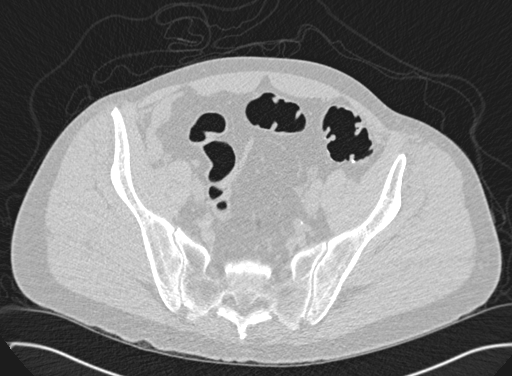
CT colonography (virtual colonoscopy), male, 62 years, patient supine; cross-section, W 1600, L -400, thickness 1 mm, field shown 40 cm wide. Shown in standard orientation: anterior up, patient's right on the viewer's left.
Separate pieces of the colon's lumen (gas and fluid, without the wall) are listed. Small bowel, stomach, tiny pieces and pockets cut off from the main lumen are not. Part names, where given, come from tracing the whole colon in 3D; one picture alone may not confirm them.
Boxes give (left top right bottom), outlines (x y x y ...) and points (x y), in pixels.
Level: about 9 cm below the iliac crests. 2 separate pieces of colon lumen.
1. Sigmoid colon, near the midline: outline (265 93 273 95 271 100 275 104 279 100 295 104 298 108 294 113 294 119 296 120 302 115 304 118 303 127 294 131 275 130 278 126 275 120 268 128 262 127 258 123 253 124 247 116 247 106 251 101 258 99); 2.1 cm wide; gas only.
2. Sigmoid colon, on the patient's left: outline (331 107 349 111 354 118 358 116 360 120 353 124 353 135 357 136 364 128 370 141 367 150 371 150 371 152 357 159 355 159 354 153 350 153 348 159 344 158 342 160 336 160 331 156 327 146 336 139 336 135 331 133 327 137 331 128 329 125 325 129 323 128 324 119); 1.9 cm wide; filled with gas.
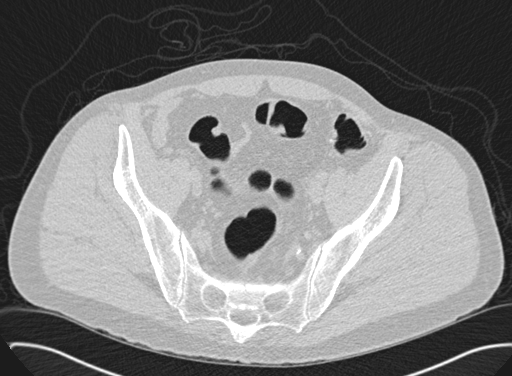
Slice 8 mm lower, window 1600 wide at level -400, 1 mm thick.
The open lumen of the colon shows in 6 places.
1. Sigmoid colon, near the midline: (225 209 275 256); 2.8 cm wide; filled with gas.
2. Sigmoid colon, near the midline: (251 172 269 187); 1.1 cm wide; filled with gas.
3. Sigmoid colon, near the midline: (256 104 267 123); 0.9 cm wide; filled with gas.
4. Sigmoid colon, on the patient's left: outline (280 101 286 102 304 114 306 119 300 130 302 134 294 137 288 136 283 123 279 122 278 124 270 124 276 104); 1.7 cm wide; gas-filled, no fluid.
5. Sigmoid colon, on the patient's left: (275 182 291 195); 0.8 cm wide; gas-filled, no fluid.
6. Sigmoid colon, on the patient's left: outline (342 114 344 115 344 121 351 119 356 125 360 133 359 137 362 138 361 142 364 143 364 145 361 147 347 146 342 150 343 151 340 151 336 147 339 135 335 127 335 123 339 116); 1.7 cm wide; gas only.
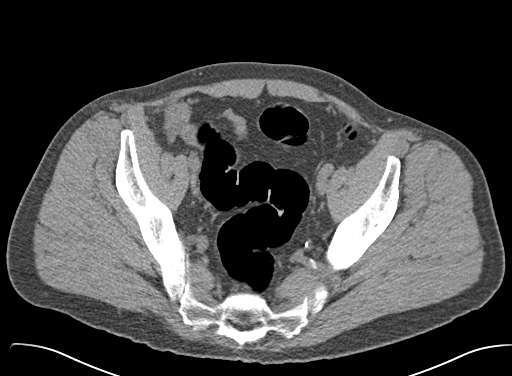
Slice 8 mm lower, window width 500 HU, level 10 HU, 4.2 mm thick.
2 separate pieces of colon lumen.
1. Sigmoid colon near the rectum, across the midline: outline (218 142 232 152 232 161 225 165 223 173 235 172 235 186 240 184 243 169 253 163 264 163 274 171 297 175 307 188 304 207 288 237 280 243 250 249 253 255 270 257 269 277 262 285 229 271 219 247 219 234 228 221 250 210 268 206 281 219 285 208 270 201 271 187 266 189 265 199 249 198 227 208 208 199 202 191 200 175 209 146); 3.0 cm wide; gas-filled, no fluid.
2. Sigmoid colon, on the patient's left: (261 109 307 138); 2.0 cm wide; no fluid.